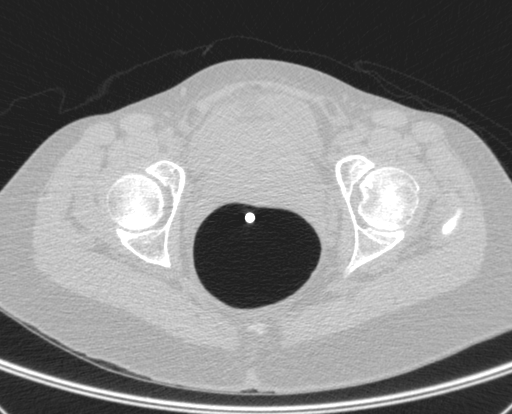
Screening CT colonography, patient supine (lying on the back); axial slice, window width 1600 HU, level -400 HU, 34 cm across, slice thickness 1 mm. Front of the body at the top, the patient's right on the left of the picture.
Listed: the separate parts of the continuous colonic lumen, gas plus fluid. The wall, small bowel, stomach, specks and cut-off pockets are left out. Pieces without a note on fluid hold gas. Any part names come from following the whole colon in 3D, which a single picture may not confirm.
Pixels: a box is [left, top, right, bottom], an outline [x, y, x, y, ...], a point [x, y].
The slice lies about 13 cm below the top of the iliac crests. The open lumen of the colon shows in one place.
Rectum, across the midline, at [194, 204, 320, 307]: 6.5 cm wide, gas-filled; some tagged residue lies along the wall.